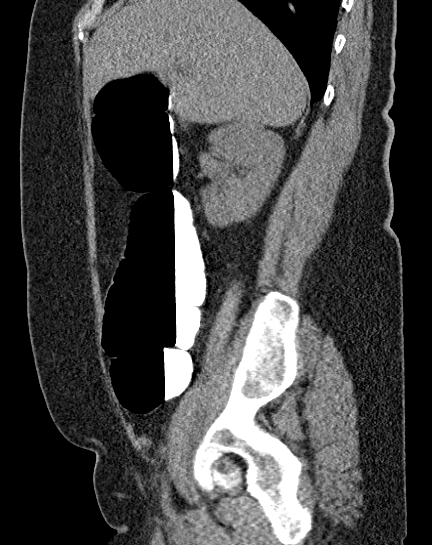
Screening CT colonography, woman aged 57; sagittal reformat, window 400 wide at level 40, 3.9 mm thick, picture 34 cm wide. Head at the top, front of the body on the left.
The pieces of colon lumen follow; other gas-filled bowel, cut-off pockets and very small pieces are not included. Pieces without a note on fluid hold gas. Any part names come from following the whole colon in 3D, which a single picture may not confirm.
Pixels: a box is [left, top, right, bottom], an outline [x, y, x, y, ...], a point [x, y].
Position: supine, as the fluid layers on the posterior side.
The plane lies 7 cm right of the midline. 2 separate pieces of colon lumen.
1. Right colic (hepatic) flexure running into the ascending colon: [93, 76, 177, 191]; 5.9 cm wide; about 5% fluid, contrast-tagged, about 720 HU, fluid at [166, 92, 171, 107] and [167, 116, 177, 178].
2. Stretch from the ascending colon to the cecum: [103, 191, 204, 411]; 6.7 cm wide; fluid fills about 30%, tagged (830 HU), up to 27 mm deep, fluid at [171, 192, 204, 346] and [162, 348, 191, 400].